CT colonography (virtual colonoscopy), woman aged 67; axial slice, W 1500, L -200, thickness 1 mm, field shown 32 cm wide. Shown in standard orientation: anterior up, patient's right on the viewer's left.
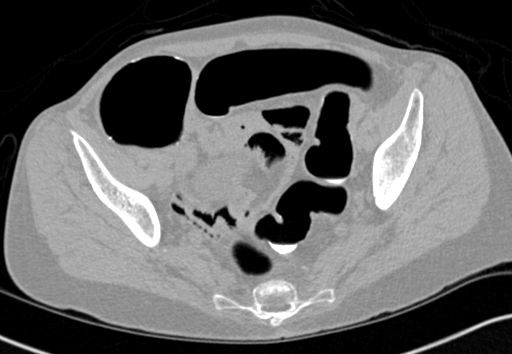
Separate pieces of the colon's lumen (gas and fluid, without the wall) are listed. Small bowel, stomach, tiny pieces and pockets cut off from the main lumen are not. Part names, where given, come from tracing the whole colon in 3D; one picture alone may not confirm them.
Boxes give (left top right bottom), outlines (x y x y ...) and points (x y), in pixels.
The fluid lies against the posterior wall of the bowel, so the patient is supine (face up).
Height: about 10 cm below the top of the iliac crests. Colon lumen: 5 pieces.
Cecum, on the patient's right, at (100 56 190 146): 5.0 cm wide, filled with gas. Sigmoid colon, across the midline, at outline (268 49 324 50 355 57 368 68 369 84 365 88 343 82 324 83 231 104 223 114 208 114 198 107 197 82 208 63 242 51): 3.1 cm wide, no fluid. Rectum, near the midline, at (235 245 269 273): 1.3 cm wide, no fluid. Sigmoid colon, near the midline, at outline (301 181 322 187 342 188 345 203 336 213 310 210 310 221 303 238 297 241 293 249 280 252 267 242 266 237 259 236 256 226 267 215 281 225 284 219 277 211 278 203 292 185): 2.0 cm wide, about 10% fluid, tagged (1340 HU), up to 9 mm deep, fluid at (267 239 297 252). Sigmoid colon, on the patient's left, at (305 92 351 182): 2.3 cm wide, gas-filled; some tagged residue lies along the wall.